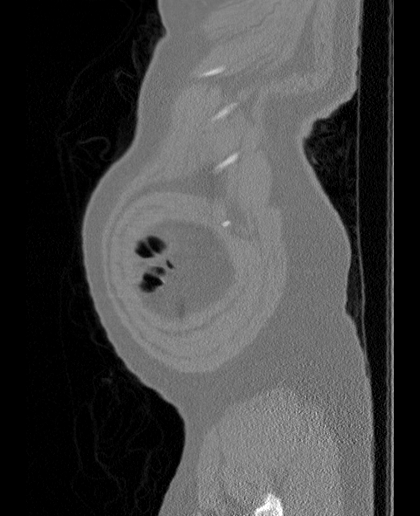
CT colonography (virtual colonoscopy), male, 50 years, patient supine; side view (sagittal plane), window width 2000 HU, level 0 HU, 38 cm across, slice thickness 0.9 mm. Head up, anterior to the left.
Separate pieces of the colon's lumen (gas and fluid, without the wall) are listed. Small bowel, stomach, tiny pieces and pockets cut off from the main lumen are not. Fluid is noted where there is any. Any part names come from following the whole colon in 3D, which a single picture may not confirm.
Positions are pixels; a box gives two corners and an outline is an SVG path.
The plane lies 16 cm right of the midline. The open lumen of the colon shows in 3 places.
1. Ascending colon: x1=138 y1=244 x2=151 y2=257; 0.9 cm wide.
2. Ascending colon near the cecum: x1=144 y1=275 x2=160 y2=289; 0.9 cm wide.
3. Ascending colon: x1=149 y1=238 x2=159 y2=250; 0.7 cm wide.